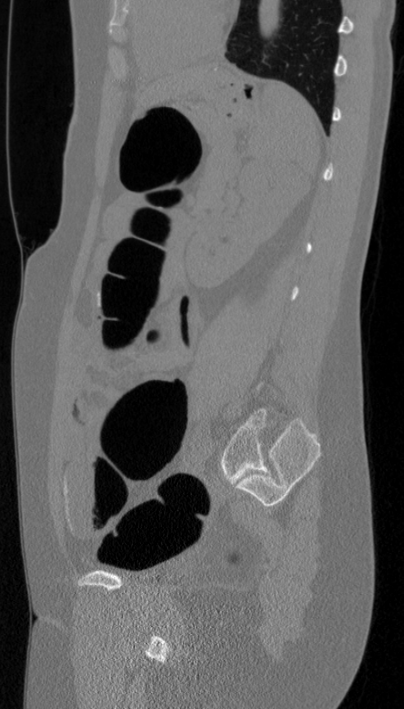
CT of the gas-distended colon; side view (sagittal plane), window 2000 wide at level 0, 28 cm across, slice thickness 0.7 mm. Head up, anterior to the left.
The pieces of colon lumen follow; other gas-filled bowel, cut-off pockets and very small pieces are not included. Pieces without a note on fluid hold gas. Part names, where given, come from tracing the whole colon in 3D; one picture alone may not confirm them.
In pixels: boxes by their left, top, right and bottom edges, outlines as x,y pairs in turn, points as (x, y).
The fluid lies against the front wall of the bowel, so the patient is prone (lying on the front).
The plane lies 4 cm left of the midline. 7 separate pieces of colon lumen.
| Part | Place | Width | Content |
| --- | --- | --- | --- |
| loop of colon | (l=65, t=457, r=126, b=538) | 3.1 cm | 60% of it is fluid, not tagged, about 20 HU, up to 22 mm deep, fluid at (l=65, t=459, r=96, b=504) and (l=65, t=511, r=98, b=538) |
| loop of colon | outline (178,473,200,481,208,498,207,513,194,513,201,525,197,538,178,553,141,569,93,560,92,554,98,558,108,534,118,536,117,526,125,514,152,500,165,504,158,489) | 4.2 cm | a trace of fluid |
| loop of colon | outline (130,238,145,242,163,254,154,301,128,343,111,347,102,335,98,345,97,332,103,331,104,322,119,320,97,310,96,304,103,298,103,280,108,274,126,278,109,270,109,261,116,247) | 3.0 cm | under 5% fluid, up to 6 mm deep, fluid at (l=96, t=300, r=103, b=312) |
| loop of colon | (l=101, t=379, r=186, b=479) | 5.3 cm | gas |
| loop of colon | (l=120, t=107, r=200, b=190) | 4.8 cm | gas |
| loop of colon | (l=132, t=208, r=168, b=243) | 2.1 cm | gas |
| loop of colon | (l=148, t=190, r=179, b=206) | 1.1 cm | gas |